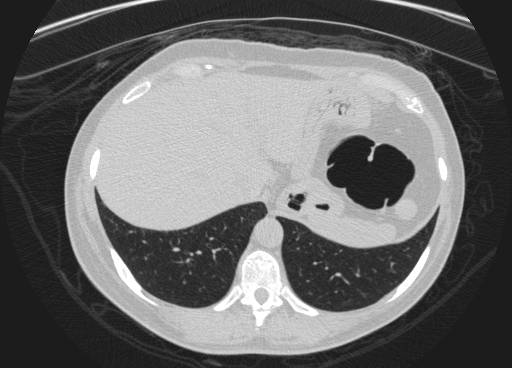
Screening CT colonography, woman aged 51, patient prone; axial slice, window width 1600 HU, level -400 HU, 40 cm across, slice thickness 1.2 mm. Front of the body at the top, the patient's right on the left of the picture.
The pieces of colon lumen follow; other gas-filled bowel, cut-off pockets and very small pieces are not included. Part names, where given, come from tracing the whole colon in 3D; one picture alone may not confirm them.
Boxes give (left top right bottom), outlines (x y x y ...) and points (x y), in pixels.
Height: about 20 cm above the iliac crests. Colon lumen: one piece.
Splenic flexure, on the patient's left, at (327 136 413 208): 3.4 cm wide, gas only.
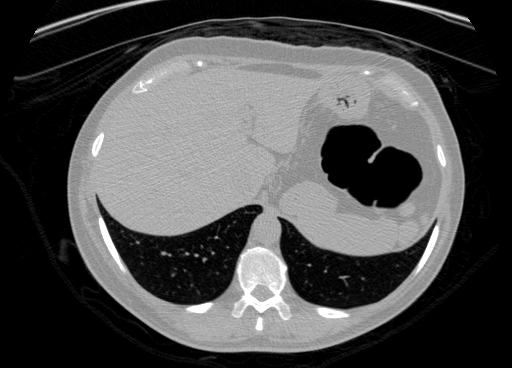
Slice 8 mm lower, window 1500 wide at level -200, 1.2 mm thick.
Colon lumen: one piece.
Splenic flexure, on the patient's left, at (321 125 421 207): 3.7 cm wide, gas-filled, no fluid.
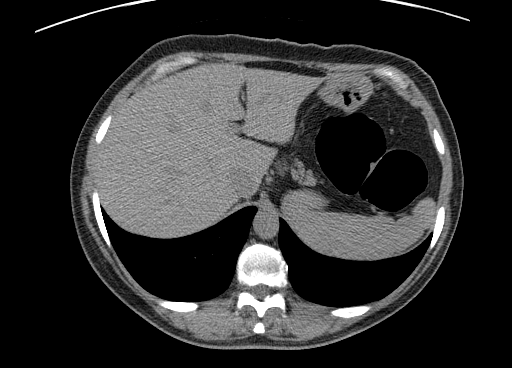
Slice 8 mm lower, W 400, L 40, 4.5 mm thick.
Colon lumen: 2 pieces.
Splenic flexure running into the transverse colon, on the patient's left, at (316 115 384 192): 4.3 cm wide, filled with gas. Descending colon running into the splenic flexure, on the patient's left, at (362 151 426 209): 3.7 cm wide, no fluid.